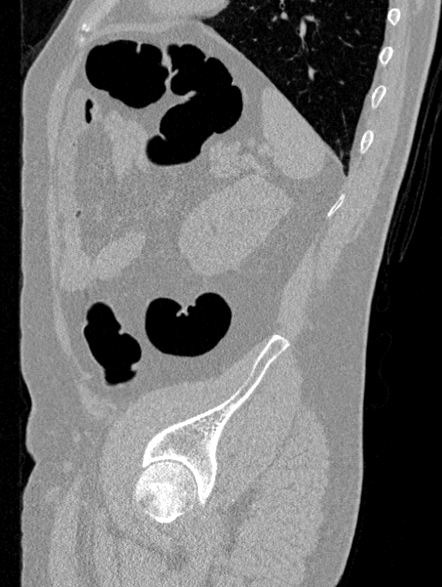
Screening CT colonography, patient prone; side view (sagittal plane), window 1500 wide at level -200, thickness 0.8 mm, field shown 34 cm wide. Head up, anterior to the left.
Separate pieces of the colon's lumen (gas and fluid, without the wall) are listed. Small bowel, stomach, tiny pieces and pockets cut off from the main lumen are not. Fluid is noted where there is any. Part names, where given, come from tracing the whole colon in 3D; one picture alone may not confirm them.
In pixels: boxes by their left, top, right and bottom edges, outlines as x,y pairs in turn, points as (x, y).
The plane lies 8 cm left of the midline. 4 separate pieces of colon lumen.
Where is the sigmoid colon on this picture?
Outline (96,303,110,309,119,325,118,334,127,334,139,346,139,359,129,366,129,370,134,374,124,381,111,383,106,379,106,369,95,358,85,336,84,330,89,324,88,311), 3.0 cm wide.
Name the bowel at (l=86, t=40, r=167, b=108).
Left colic (splenic) flexure running into the transverse colon, 4.0 cm wide.
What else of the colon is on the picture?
Descending colon near the sigmoid colon, (l=146, t=293, r=230, b=356), 3.2 cm wide.
Descending colon running into the left colic (splenic) flexure, outline (172,45,194,46,203,53,205,62,210,57,219,60,231,77,230,85,240,92,241,110,231,126,207,136,198,154,190,160,160,164,148,156,149,141,155,136,165,140,160,131,162,118,197,93,190,89,178,94,171,89,172,78,179,72,178,68,172,70,168,51), 3.8 cm wide.